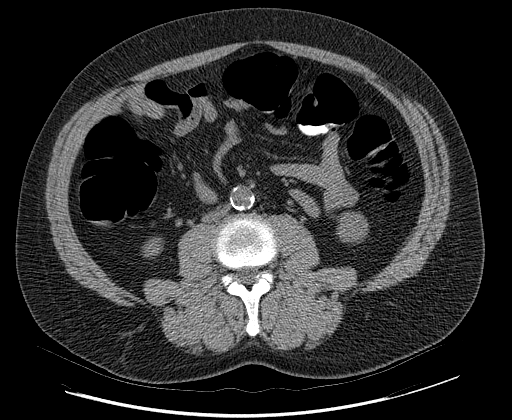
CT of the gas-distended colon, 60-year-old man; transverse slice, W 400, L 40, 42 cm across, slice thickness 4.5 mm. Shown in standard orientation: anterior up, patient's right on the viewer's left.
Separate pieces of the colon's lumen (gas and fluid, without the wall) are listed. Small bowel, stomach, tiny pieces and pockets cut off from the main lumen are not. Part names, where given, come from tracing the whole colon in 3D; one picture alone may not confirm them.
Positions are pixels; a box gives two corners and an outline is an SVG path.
The fluid lies against the posterior wall of the bowel, so the patient is supine (lying on the back).
Height: about 3 cm above the iliac crests. 6 separate pieces of colon lumen.
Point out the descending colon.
On the patient's left, x1=350 y1=116 x2=387 y2=149, 2.3 cm wide, no fluid; on the patient's left, x1=386 y1=144 x2=396 y2=155, 0.6 cm wide, filled with gas.
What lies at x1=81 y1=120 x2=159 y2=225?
Stretch from the ascending colon to the cecum, 3.4 cm wide, a little fluid, not tagged, about 40 HU, up to 7 mm deep, fluid at x1=89 y1=218 x2=108 y2=225.
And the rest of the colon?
Transverse colon, near the midline, x1=224 y1=54 x2=295 y2=109, 3.3 cm wide, gas-filled, no fluid.
Transverse colon, on the patient's left, x1=278 y1=103 x2=288 y2=114, 0.6 cm wide, filled with gas.
Transverse colon, on the patient's left, outline M322 77L324 80L326 78L330 85L333 81L334 83L340 81L351 92L356 112L342 124L326 132L311 135L301 129L299 115L304 100L309 96L310 108L316 109L323 122H326L319 98L314 90L317 81Z, 2.8 cm wide, fluid fills about 15%, tagged bright, near 300 HU, up to 13 mm deep, fluid at x1=300 y1=120 x2=340 y2=135.